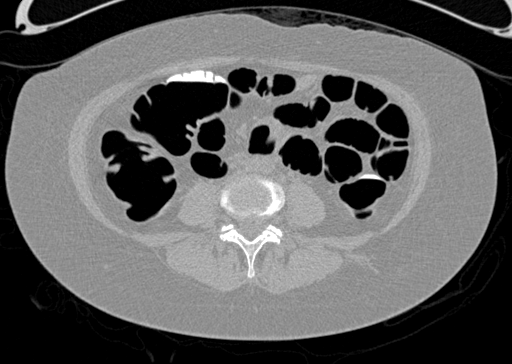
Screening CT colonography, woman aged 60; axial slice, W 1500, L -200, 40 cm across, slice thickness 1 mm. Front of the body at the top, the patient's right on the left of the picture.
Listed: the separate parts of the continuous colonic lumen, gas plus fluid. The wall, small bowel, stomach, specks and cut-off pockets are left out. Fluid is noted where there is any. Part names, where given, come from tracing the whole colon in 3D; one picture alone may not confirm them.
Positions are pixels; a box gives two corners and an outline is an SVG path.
Patient prone (face down): fluid settles along the front wall.
The slice lies about 1 cm above the top of the iliac crests. 4 separate pieces of colon lumen.
| Part | Side | Place | Width | Content |
| --- | --- | --- | --- | --- |
| cecum near the ascending colon | on the patient's right | outline M111 131L121 133L127 141L147 153L140 155L142 161L161 157L172 167L171 173L161 176L165 184L174 180L175 188L171 196L143 220H135L127 214L132 204L118 197L108 184L107 174H116L122 165L120 162L110 163L115 153L105 157L102 151L103 136Z | 3.4 cm | gas |
| transverse colon | on the patient's right | outline M194 71L210 72L223 78L227 87L226 101L218 111L198 117L195 126L186 123L184 127L192 133L184 134L189 148L182 154H173L153 134L134 127L132 115L140 120L134 105L144 96L151 106L147 92L152 87L166 86L169 78Z | 3.7 cm | about 10% fluid, tagged (840 HU), up to 11 mm deep, fluid at x1=166 y1=71 x2=224 y2=84 |
| transverse colon | near the midline | x1=230 y1=93 x2=239 y2=106 | 0.6 cm | gas |
| descending colon | on the patient's left | x1=340 y1=180 x2=385 y2=208 | 2.1 cm | gas, with bright residue at its wall |